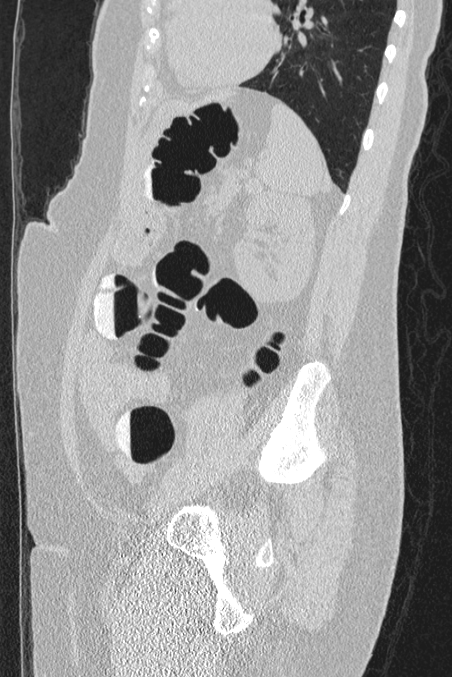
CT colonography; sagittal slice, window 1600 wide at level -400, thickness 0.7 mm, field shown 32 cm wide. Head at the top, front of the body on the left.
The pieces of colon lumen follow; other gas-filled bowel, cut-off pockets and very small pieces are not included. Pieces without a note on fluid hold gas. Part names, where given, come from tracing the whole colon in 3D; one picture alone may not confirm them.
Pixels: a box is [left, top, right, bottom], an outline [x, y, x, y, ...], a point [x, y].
Position: prone, as the fluid layers on the anterior side.
The plane lies 6 cm left of the midline. The open lumen of the colon shows in 11 places.
Transverse colon at [93, 274, 139, 338]: 3.1 cm wide, about 50% fluid, tagged bright, near 320 HU, up to 17 mm deep, fluid at [93, 274, 116, 337]. Sigmoid colon at [115, 407, 173, 463]: 3.7 cm wide, fluid fills about 20%, tagged (330 HU), up to 13 mm deep, fluid at [115, 409, 132, 458]. Sigmoid colon at outline [149, 333, 165, 340, 167, 348, 162, 355, 150, 357, 154, 359, 158, 364, 155, 368, 147, 370, 141, 368, 140, 365, 138, 366, 135, 359, 137, 356, 148, 356, 147, 354, 140, 351, 139, 346, 141, 344, 142, 338]: 1.5 cm wide. Left colic (splenic) flexure running into the transverse colon at outline [213, 103, 219, 104, 224, 112, 229, 109, 237, 126, 236, 141, 229, 143, 225, 155, 217, 155, 210, 144, 207, 151, 215, 163, 204, 173, 196, 168, 183, 170, 185, 175, 199, 179, 198, 193, 192, 200, 169, 204, 149, 199, 145, 195, 145, 172, 148, 168, 155, 169, 156, 162, 162, 163, 152, 155, 161, 138, 171, 140, 165, 130, 179, 117, 191, 126, 191, 116, 201, 119, 194, 112]: 2.8 cm wide, about 5% fluid, tagged bright, near 320 HU, up to 7 mm deep, fluid at [145, 168, 154, 200]. Sigmoid colon at outline [159, 305, 169, 308, 170, 310, 179, 313, 183, 316, 184, 321, 180, 328, 175, 331, 176, 334, 169, 336, 153, 328, 153, 324, 161, 323, 156, 318, 155, 314]: 1.5 cm wide. Sigmoid colon at outline [180, 242, 196, 245, 205, 255, 208, 265, 205, 273, 195, 268, 190, 270, 190, 275, 201, 282, 201, 287, 198, 293, 188, 300, 159, 284, 156, 275, 158, 263, 165, 256, 174, 252, 175, 246]: 2.3 cm wide, gas, with bright residue at its wall. Sigmoid colon at [158, 293, 184, 309]: 0.6 cm wide. Sigmoid colon at outline [226, 278, 235, 282, 245, 291, 255, 305, 257, 312, 255, 319, 244, 327, 232, 326, 224, 321, 217, 312, 214, 319, 210, 319, 206, 305, 204, 303, 200, 309, 198, 307, 199, 299, 218, 282]: 2.5 cm wide. Sigmoid-descending junction at [244, 371, 258, 385]: 0.7 cm wide. Descending colon near the sigmoid colon at [256, 347, 278, 372]: 1.4 cm wide. Descending colon at [271, 332, 283, 349]: 0.5 cm wide.